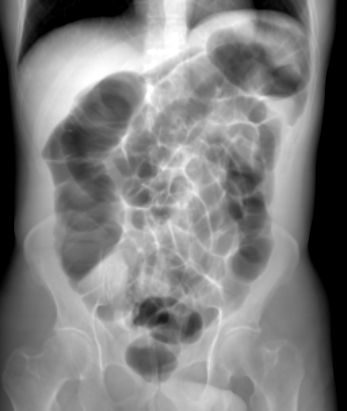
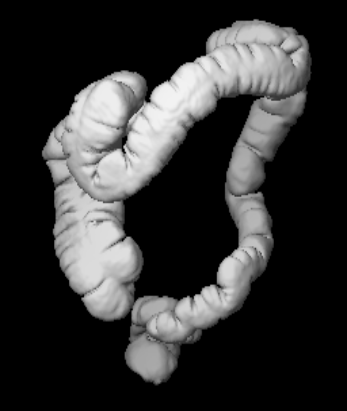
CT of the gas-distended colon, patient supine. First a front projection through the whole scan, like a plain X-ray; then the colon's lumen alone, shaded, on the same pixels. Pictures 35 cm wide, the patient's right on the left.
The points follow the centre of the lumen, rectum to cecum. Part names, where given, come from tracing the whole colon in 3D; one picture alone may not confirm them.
Positions are pixels; a box gives two corners and an outline is an SVG path.
Rectum: (x=164, y=375) -> (x=159, y=351) -> (x=151, y=334) -> (x=146, y=322).
Rectosigmoid region: (x=146, y=322) -> (x=147, y=313) -> (x=174, y=314).
Sigmoid colon: (x=174, y=314) -> (x=195, y=327) -> (x=168, y=330) -> (x=177, y=328) -> (x=208, y=308) -> (x=234, y=286) -> (x=246, y=265).
Junction of the sigmoid and descending colon: (x=246, y=265) -> (x=258, y=250) -> (x=256, y=218) -> (x=248, y=211).
Descending colon: (x=248, y=211) -> (x=238, y=184) -> (x=257, y=154) -> (x=277, y=119) -> (x=281, y=87) -> (x=249, y=66) -> (x=224, y=49) -> (x=237, y=42).
Splenic flexure: (x=237, y=42) -> (x=276, y=43) -> (x=295, y=71) -> (x=285, y=81).
Transverse colon: (x=285, y=81) -> (x=258, y=71) -> (x=222, y=77) -> (x=195, y=89) -> (x=168, y=119) -> (x=150, y=153) -> (x=123, y=179) -> (x=92, y=174) -> (x=89, y=138) -> (x=95, y=122).
Hepatic flexure: (x=95, y=122) -> (x=116, y=93) -> (x=116, y=107).
Ascending colon: (x=116, y=107) -> (x=86, y=131) -> (x=66, y=151) -> (x=82, y=186) -> (x=85, y=211).
Cecum-ascending junction: (x=85, y=211) -> (x=93, y=239).
Cecum: (x=93, y=239) -> (x=104, y=274) -> (x=107, y=281).
The colon measures 154 cm along its middle. Lumen volume: 2,060 mL gas, 170 mL fluid. The largest share of the fluid, 80 mL, is in the descending colon. Widest in the cecum-ascending junction, 4.5 cm. Above the iliac crests, the splenic flexure rises 17 cm and the hepatic flexure 12 cm.